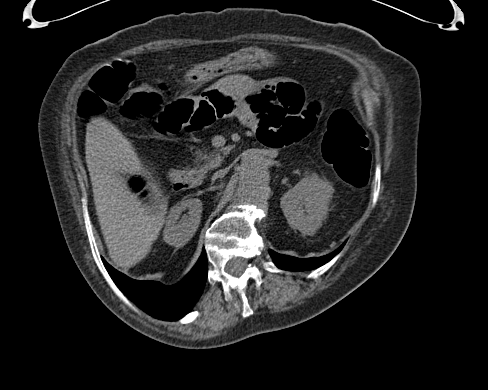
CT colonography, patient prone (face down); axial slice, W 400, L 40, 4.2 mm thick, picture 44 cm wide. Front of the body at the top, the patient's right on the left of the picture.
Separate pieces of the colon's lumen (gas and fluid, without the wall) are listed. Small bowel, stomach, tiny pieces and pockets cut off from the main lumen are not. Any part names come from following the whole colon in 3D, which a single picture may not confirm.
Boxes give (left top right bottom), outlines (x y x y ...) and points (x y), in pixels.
The slice lies about 10 cm above the top of the iliac crests. Colon lumen: 3 pieces.
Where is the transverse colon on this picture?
On the patient's right, (79 92 103 113), 1.7 cm wide, no fluid; on the patient's right, (91 63 131 99), 2.5 cm wide, filled with gas.
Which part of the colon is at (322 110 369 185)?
Splenic flexure, 3.2 cm wide, gas-filled, no fluid.
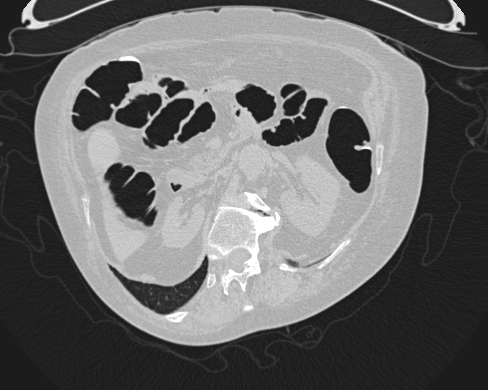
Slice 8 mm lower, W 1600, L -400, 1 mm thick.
3 separate pieces of colon lumen.
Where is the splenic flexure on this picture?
On the patient's left, (326 109 370 192), 3.1 cm wide, gas, with bright residue at its wall.
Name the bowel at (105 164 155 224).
Right colic (hepatic) flexure, 2.6 cm wide, gas only.
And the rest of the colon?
Transverse colon, on the patient's right, outline (127 56 136 58 141 79 126 84 128 91 117 105 113 102 109 104 112 110 107 119 101 119 85 129 76 127 72 116 80 115 73 111 80 92 85 89 97 98 100 97 98 92 86 84 86 80 101 66), 2.9 cm wide, about 5% fluid, tagged bright, near 920 HU, up to 6 mm deep, fluid at (117 56 137 62).
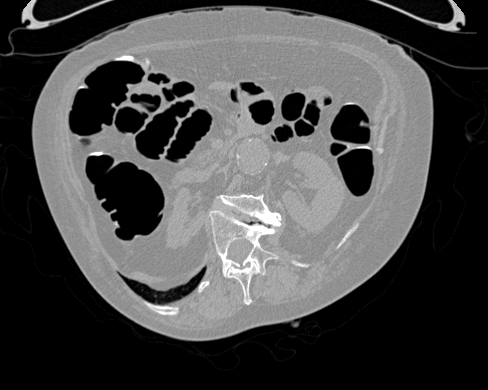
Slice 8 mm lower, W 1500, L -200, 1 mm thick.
The open lumen of the colon shows in 5 places.
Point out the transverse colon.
On the patient's right, outline (121 56 131 56 135 60 144 73 140 80 127 82 125 99 117 105 113 101 110 103 114 109 110 124 102 122 100 130 90 134 74 132 70 127 70 112 77 92 89 88 85 79 98 67), 3.4 cm wide, a little fluid, tagged (800 HU), up to 7 mm deep, fluid at (115 56 135 63).
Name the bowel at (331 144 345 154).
Splenic flexure, 0.8 cm wide, gas-filled, no fluid.
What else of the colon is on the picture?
Right colic (hepatic) flexure, on the patient's right, outline (102 155 112 159 107 173 120 163 128 162 149 174 159 186 163 206 157 216 161 217 149 233 136 233 129 239 116 234 120 225 111 214 117 209 108 211 102 206 107 199 97 197 95 184 86 172 88 157), 4.3 cm wide, gas, with bright residue at its wall.
Splenic flexure, on the patient's left, (331 105 369 142), 2.4 cm wide, gas only.
Splenic flexure, on the patient's left, (338 149 372 195), 2.8 cm wide, gas, with bright residue at its wall.